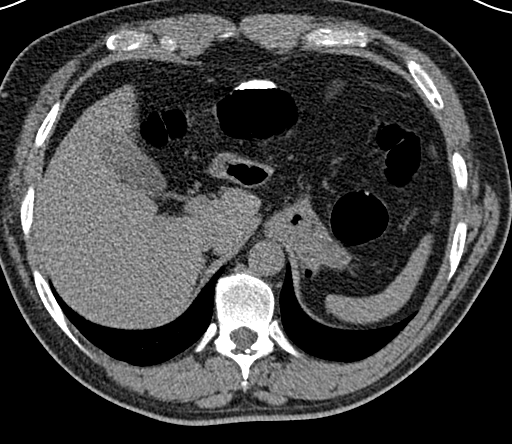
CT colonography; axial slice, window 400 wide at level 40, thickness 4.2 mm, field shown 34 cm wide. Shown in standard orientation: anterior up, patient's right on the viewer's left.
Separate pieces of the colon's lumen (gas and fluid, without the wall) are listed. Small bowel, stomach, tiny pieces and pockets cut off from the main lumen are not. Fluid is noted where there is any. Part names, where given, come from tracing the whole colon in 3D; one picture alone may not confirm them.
Positions are pixels; a box gives two corners and an outline is an SVG path.
Patient prone (face down): fluid settles along the front wall.
The slice lies about 21 cm above the top of the iliac crests. The open lumen of the colon shows in 6 places.
Transverse colon, on the patient's right, at x1=150 y1=116 x2=165 y2=141: 0.9 cm wide. Transverse colon, on the patient's right, at x1=165 y1=115 x2=179 y2=131: 0.8 cm wide. Transverse colon, near the midline, at x1=219 y1=81 x2=293 y2=137: 3.2 cm wide, about 10% fluid, tagged bright, near 600 HU, up to 8 mm deep, fluid at x1=236 y1=81 x2=276 y2=92. Descending colon near the left colic (splenic) flexure, on the patient's left, at x1=332 y1=196 x2=386 y2=243: 2.9 cm wide. Transverse colon near the left colic (splenic) flexure, on the patient's left, at x1=381 y1=128 x2=402 y2=147: 1.0 cm wide. Left colic (splenic) flexure, on the patient's left, at x1=387 y1=138 x2=417 y2=181: 1.8 cm wide.
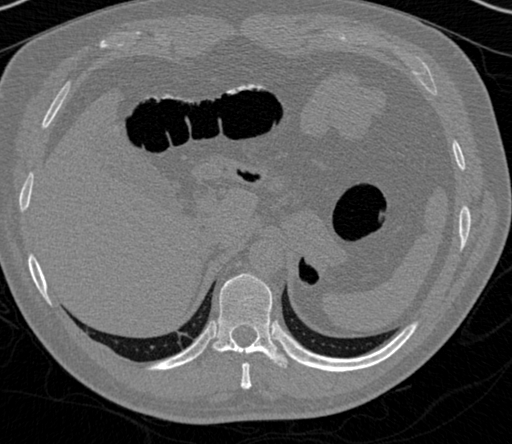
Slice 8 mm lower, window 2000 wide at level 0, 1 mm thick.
The open lumen of the colon shows in 2 places.
Transverse colon, on the patient's right, at outline M248 85L260 86L259 92L273 95L281 108L278 121L274 119L269 129L260 134L231 138L224 133L218 116L217 134L193 138L186 114L183 120L188 137L175 145L165 130L168 146L163 150H148L142 142L138 146L128 135L127 119L150 99L159 103L160 97L170 95L182 105L198 107L202 101L212 103L227 90Z: 3.4 cm wide, fluid fills about 5%, contrast-tagged, about 450 HU, fluid at x1=226 y1=85 x2=261 y2=95 and x1=160 y1=95 x2=176 y2=99. Descending colon near the left colic (splenic) flexure, on the patient's left, at x1=333 y1=185 x2=385 y2=240: 2.9 cm wide.
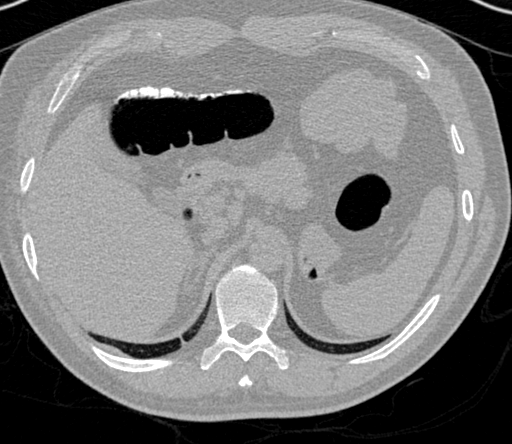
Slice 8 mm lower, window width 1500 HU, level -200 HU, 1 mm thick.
The open lumen of the colon shows in 2 places.
Transverse colon, on the patient's right, at x1=111 y1=87 x2=272 y2=154: 4.0 cm wide, about 10% fluid, tagged bright, near 480 HU, up to 9 mm deep, fluid at x1=120 y1=87 x2=245 y2=100. Descending colon, on the patient's left, at x1=336 y1=175 x2=389 y2=229: 2.8 cm wide.